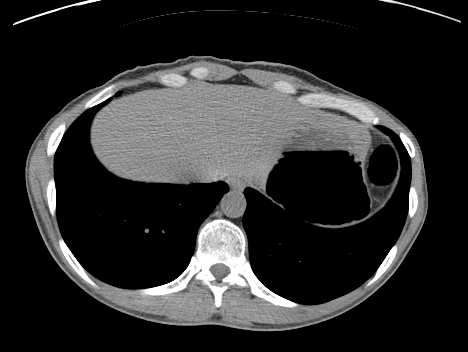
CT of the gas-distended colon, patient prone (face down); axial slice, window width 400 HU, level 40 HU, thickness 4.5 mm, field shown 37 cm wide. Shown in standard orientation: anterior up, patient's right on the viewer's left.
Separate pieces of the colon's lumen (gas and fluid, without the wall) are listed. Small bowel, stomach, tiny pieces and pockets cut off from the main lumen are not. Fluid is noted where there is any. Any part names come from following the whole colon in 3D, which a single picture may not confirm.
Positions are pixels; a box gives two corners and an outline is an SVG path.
Height: about 20 cm above the top of the iliac crests. Colon lumen: one piece.
1. Splenic flexure, on the patient's left: x1=371 y1=150 x2=394 y2=181; 1.8 cm wide.
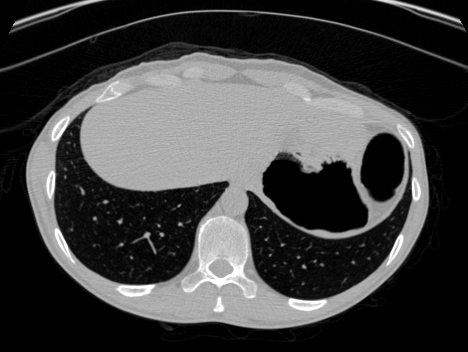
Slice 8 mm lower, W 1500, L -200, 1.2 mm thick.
Colon lumen: one piece.
1. Splenic flexure, on the patient's left: x1=361 y1=134 x2=403 y2=200; 3.2 cm wide.
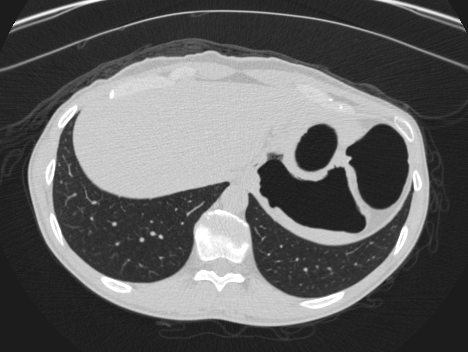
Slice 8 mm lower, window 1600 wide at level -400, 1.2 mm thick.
Colon lumen: 2 pieces.
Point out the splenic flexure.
On the patient's left, x1=346 y1=125 x2=407 y2=208, 4.2 cm wide, gas, with bright residue at its wall.
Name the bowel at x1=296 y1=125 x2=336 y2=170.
Transverse colon, 2.7 cm wide.